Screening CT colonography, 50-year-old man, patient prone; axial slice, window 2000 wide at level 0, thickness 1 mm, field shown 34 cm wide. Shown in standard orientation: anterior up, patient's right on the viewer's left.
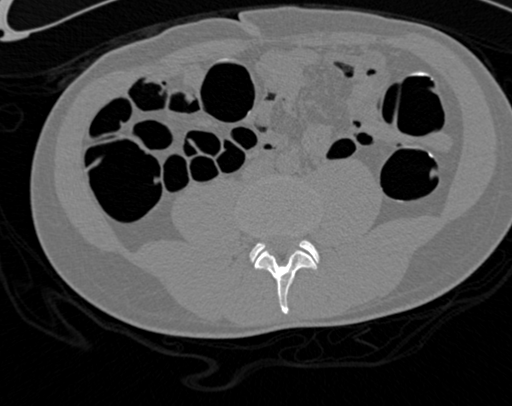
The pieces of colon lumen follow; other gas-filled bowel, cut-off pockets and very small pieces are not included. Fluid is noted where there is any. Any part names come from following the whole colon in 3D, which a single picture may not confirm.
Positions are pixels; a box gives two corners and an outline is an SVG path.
Level: about 3 cm above the iliac crests. Colon lumen: 5 pieces.
| Part | Side | Place | Width | Content |
| --- | --- | --- | --- | --- |
| ascending colon | on the patient's right | x1=85 y1=140 x2=161 y2=221 | 3.9 cm | gas |
| transverse colon | on the patient's right | x1=201 y1=64 x2=253 y2=121 | 3.4 cm | gas |
| descending colon | on the patient's left | x1=381 y1=149 x2=437 y2=199 | 3.0 cm | gas |
| transverse colon | on the patient's left | outline M394 84H397L398 87L391 115V120L390 122H388L383 116V105L388 89Z | 0.8 cm | gas |
| transverse colon | on the patient's left | x1=398 y1=72 x2=443 y2=135 | 2.8 cm | fluid fills about 5%, tagged (590 HU), up to 3 mm deep, fluid at x1=411 y1=72 x2=427 y2=76 |